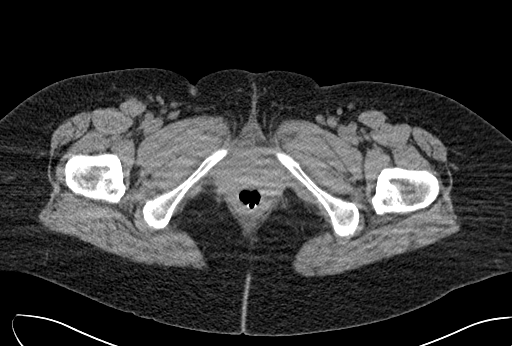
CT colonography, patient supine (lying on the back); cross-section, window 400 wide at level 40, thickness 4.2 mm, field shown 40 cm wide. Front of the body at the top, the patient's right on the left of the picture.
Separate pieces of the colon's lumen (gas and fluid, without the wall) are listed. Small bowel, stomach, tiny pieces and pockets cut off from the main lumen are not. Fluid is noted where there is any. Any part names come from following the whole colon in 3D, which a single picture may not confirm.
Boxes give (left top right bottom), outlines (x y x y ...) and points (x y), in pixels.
The slice lies about 19 cm below the iliac crests. The open lumen of the colon shows in one place.
1. Rectum, near the midline: (240 193 258 202); 0.6 cm wide.